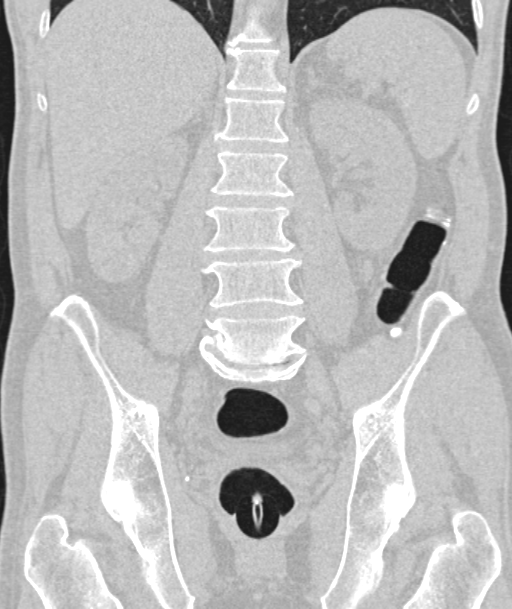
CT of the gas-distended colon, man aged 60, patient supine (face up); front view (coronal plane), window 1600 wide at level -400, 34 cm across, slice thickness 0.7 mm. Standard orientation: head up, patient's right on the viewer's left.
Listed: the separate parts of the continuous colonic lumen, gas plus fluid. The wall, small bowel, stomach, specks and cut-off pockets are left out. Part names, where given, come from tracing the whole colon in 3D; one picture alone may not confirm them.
Boxes give (left top right bottom), outlines (x y x y ...) and points (x y), in pixels.
3 separate pieces of colon lumen.
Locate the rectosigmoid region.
Near the midline, (218 389 286 436), 3.0 cm wide, no fluid.
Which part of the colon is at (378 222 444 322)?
Descending colon near the sigmoid colon, 2.4 cm wide, no fluid.
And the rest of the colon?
Rectum, near the midline, outline (241 469 260 469 271 475 286 489 293 501 288 511 278 513 275 528 263 537 251 537 242 531 237 513 228 512 220 499 225 478) (less an island that is not lumen, at outline (256 490 265 494 263 496 262 503 264 515 259 532 257 532 254 528 251 517 250 495)), 2.0 cm wide, no fluid.